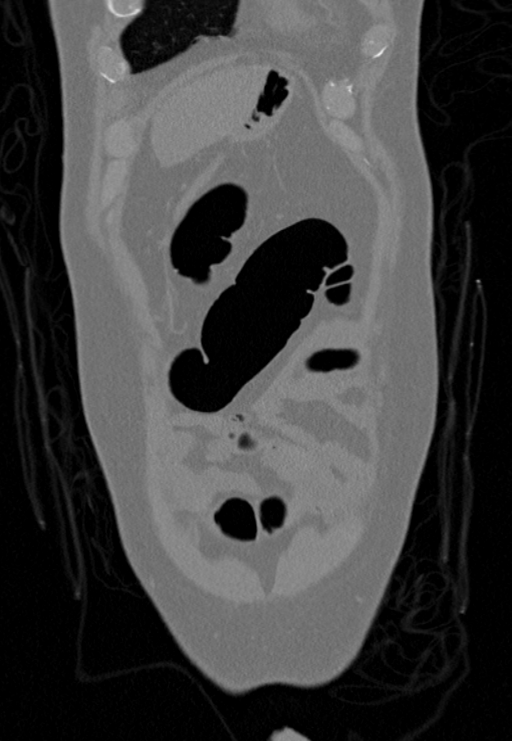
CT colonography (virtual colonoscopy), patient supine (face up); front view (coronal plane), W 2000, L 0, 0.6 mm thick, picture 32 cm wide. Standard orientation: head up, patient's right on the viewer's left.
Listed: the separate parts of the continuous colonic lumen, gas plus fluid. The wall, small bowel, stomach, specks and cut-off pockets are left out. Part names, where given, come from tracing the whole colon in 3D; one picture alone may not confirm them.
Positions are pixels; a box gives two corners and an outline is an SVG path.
6 separate pieces of colon lumen.
1. Colon, across the midline: outline M310 218L327 222L339 232L346 247L345 260L321 267L324 274L318 287L305 290L313 298L307 314L299 318L297 328L280 350L230 401L211 411L183 404L172 391L170 371L176 358L187 349H197L204 364H208L210 360L201 339L210 308L225 290L236 284L245 263L265 241Z; 5.0 cm wide; no fluid.
2. Colon, on the patient's right: outline M222 185L236 186L243 191L244 216L228 237L219 236L230 244L229 251L219 262H212L207 278L198 282L192 276L179 273V268L174 266L171 244L193 205Z; 3.0 cm wide; filled with gas.
3. Colon, near the midline: x1=215 y1=498 x2=255 y2=538; 2.2 cm wide; no fluid.
4. Colon, near the midline: x1=261 y1=498 x2=283 y2=531; 1.4 cm wide; gas only.
5. Colon, on the patient's left: x1=326 y1=266 x2=352 y2=284; 0.8 cm wide; gas-filled, no fluid.
6. Colon, on the patient's left: x1=326 y1=284 x2=349 y2=303; 1.0 cm wide; filled with gas.